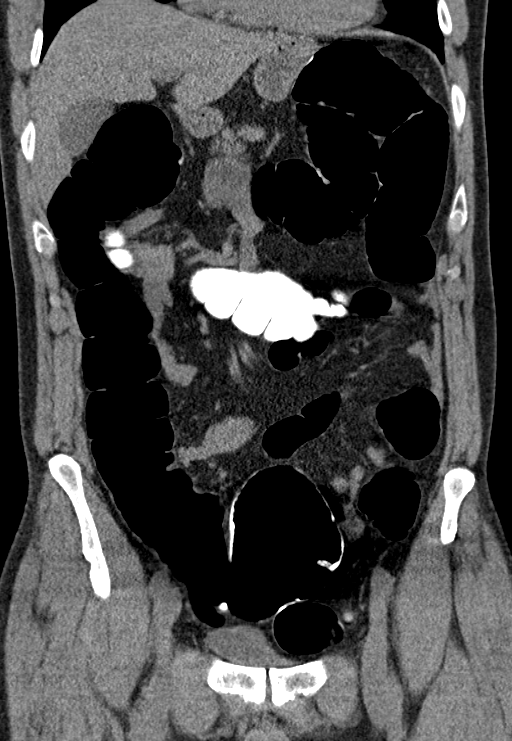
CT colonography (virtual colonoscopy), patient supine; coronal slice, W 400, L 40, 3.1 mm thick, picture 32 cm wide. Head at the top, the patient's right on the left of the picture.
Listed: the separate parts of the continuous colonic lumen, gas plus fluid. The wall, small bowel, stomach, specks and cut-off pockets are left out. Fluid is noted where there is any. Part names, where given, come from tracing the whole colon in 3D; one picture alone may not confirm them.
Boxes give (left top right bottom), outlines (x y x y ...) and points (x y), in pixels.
Colon lumen: 8 pieces.
Loop of colon, across the midline, at outline (139 107 157 110 168 123 177 172 157 201 104 217 95 239 112 275 124 281 147 318 143 337 157 369 143 382 163 390 166 411 152 418 166 420 172 434 162 451 169 457 163 472 180 473 197 500 215 500 211 515 221 511 218 529 229 571 234 502 248 480 268 467 298 471 318 492 340 538 334 559 314 561 319 570 332 568 316 592 256 618 220 606 222 596 210 599 191 574 179 576 180 558 166 558 160 541 145 540 131 526 99 468 93 450 98 438 89 433 90 398 110 388 88 386 84 347 99 335 83 332 77 304 82 292 113 279 75 282 61 253 61 241 72 238 58 237 49 209 63 182 76 180 72 172 78 163 100 167 88 154 97 148 105 123): 6.0 cm wide, gas-filled; some tagged residue lies along the wall. Loop of colon, across the midline, at outline (206 270 251 275 275 272 311 298 340 306 343 312 313 312 315 328 301 341 294 337 271 339 264 332 249 333 231 316 212 314 196 296 193 277): 3.8 cm wide, fluid-filled, almost no gas, contrast-tagged, about 820 HU. Loop of colon, on the patient's right, at (197 607 218 623): 0.7 cm wide. Loop of colon, on the patient's left, at outline (299 105 333 110 352 119 365 132 357 139 368 137 376 148 374 169 367 172 374 177 376 189 367 210 360 216 350 208 348 211 357 218 355 225 339 234 323 235 315 242 297 238 285 224 285 213 276 221 258 210 254 198 259 173 271 167 275 176 279 164 289 161 307 164 324 186 332 184 312 157 310 145 316 143 309 134 312 126 300 115): 3.4 cm wide. Loop of colon, on the patient's left, at (275 605 334 653): 3.0 cm wide. Loop of colon, on the patient's left, at outline (342 44 373 49 406 74 444 112 446 144 439 198 426 230 415 235 427 241 433 254 432 274 427 279 385 278 374 270 368 248 367 218 385 185 378 170 386 140 428 108 412 109 388 133 380 134 371 130 354 109 324 98 297 99 293 95 301 73 315 55): 4.1 cm wide. Loop of colon, on the patient's left, at (359 471 418 537): 3.0 cm wide. Loop of colon, on the patient's left, at (377 389 437 457): 3.2 cm wide.